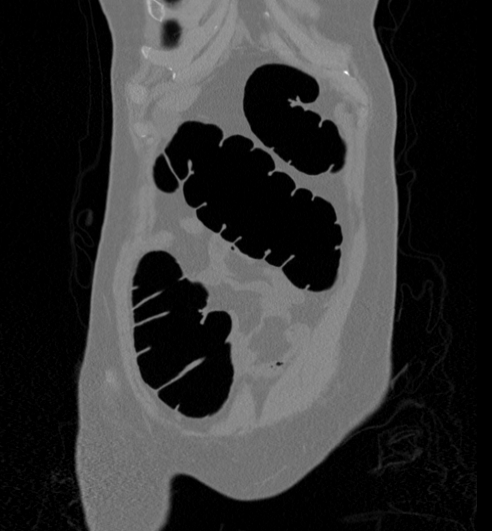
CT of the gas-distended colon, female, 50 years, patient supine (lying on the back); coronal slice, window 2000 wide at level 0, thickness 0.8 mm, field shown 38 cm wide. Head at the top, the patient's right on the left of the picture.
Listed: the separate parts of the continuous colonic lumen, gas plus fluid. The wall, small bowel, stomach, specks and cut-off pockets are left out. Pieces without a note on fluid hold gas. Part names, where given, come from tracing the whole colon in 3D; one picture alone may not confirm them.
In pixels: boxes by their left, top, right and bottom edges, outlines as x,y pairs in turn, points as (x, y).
The open lumen of the colon shows in 4 places.
| Part | Side | Place | Width |
| --- | --- | --- | --- |
| stretch from the ascending colon to the cecum | on the patient's right | (l=133, t=252, r=232, b=416) | 4.1 cm |
| right colic (hepatic) flexure running into the ascending colon | on the patient's right | outline (161,156,164,158,169,170,177,182,177,186,170,191,163,190,157,185,155,181,154,167,156,165,157,159) | 1.5 cm |
| transverse colon running into the right colic (hepatic) flexure | across the midline | outline (187,122,218,128,219,147,231,136,249,139,250,151,269,154,274,167,268,176,279,172,293,181,291,196,306,189,312,202,320,197,332,207,341,240,333,248,339,250,338,264,327,288,310,290,309,283,300,288,287,276,283,267,294,254,280,265,265,259,269,248,252,257,235,244,241,235,222,236,224,222,214,231,197,216,207,203,193,207,184,194,193,163,186,161,187,173,180,178,165,151) | 5.4 cm |
| transverse colon | on the patient's left | outline (267,64,286,65,315,81,318,91,312,101,302,101,297,94,294,99,286,99,291,107,300,106,304,112,316,114,320,118,319,128,325,121,335,126,344,146,340,168,332,171,335,165,331,163,316,174,299,170,252,130,244,111,245,87,253,73) | 3.8 cm |